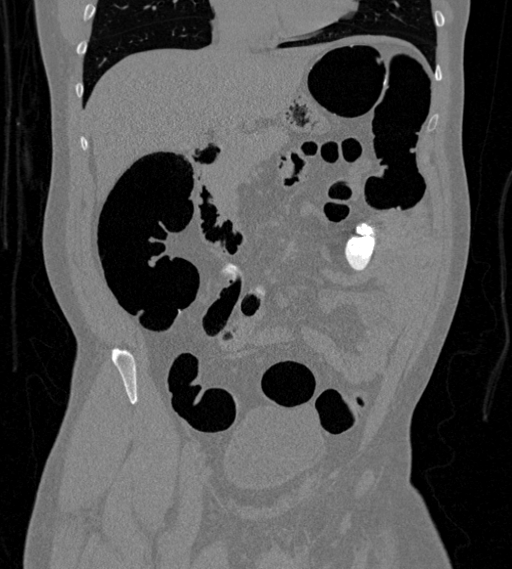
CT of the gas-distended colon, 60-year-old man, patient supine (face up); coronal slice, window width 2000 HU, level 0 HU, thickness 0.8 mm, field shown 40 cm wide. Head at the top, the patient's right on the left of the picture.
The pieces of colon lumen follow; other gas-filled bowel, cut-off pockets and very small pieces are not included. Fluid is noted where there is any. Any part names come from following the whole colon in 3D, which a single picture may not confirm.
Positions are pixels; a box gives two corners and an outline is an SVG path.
7 separate pieces of colon lumen.
1. Colon, on the patient's right: x1=98 y1=152 x2=198 y2=330; 5.0 cm wide.
2. Colon, on the patient's right: outline M186 353L197 360L196 375L188 383L191 387H200L192 405H196L207 390L225 391L234 404V418L228 427L216 431L199 430L175 410L168 379L174 361Z; 3.0 cm wide.
3. Colon, on the patient's left: x1=262 y1=361 x2=314 y2=406; 3.4 cm wide.
4. Colon, on the patient's left: x1=308 y1=46 x2=384 y2=117; 5.3 cm wide.
5. Colon, on the patient's left: x1=315 y1=389 x2=352 y2=433; 2.4 cm wide.
6. Colon, on the patient's left: x1=345 y1=223 x2=375 y2=269; 2.0 cm wide; fluid-filled, almost no gas, tagged (1370 HU).
7. Colon, on the patient's left: outline M402 54L419 63L429 80L428 111L414 132V146L408 149L414 154L425 187L414 205L381 209L368 203L365 193L368 178H382L389 167L380 163L381 157L377 158L372 123L375 108L390 86V63L394 56Z; 3.6 cm wide.